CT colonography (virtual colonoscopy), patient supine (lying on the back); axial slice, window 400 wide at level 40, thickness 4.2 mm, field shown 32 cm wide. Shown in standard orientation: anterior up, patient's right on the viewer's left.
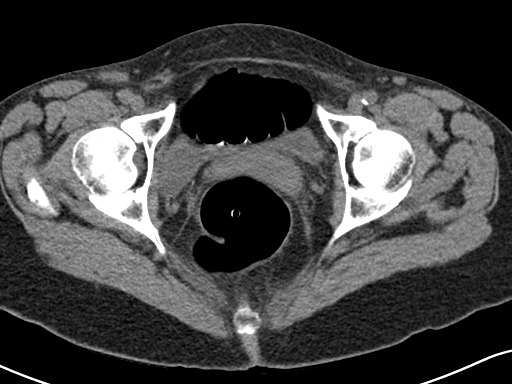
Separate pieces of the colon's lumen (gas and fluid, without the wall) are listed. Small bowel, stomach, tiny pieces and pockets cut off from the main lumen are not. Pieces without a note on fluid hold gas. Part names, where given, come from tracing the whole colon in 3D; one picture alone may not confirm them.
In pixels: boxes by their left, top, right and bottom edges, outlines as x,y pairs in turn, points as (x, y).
The slice lies about 14 cm below the top of the iliac crests. The open lumen of the colon shows in 2 places.
1. Loop of colon, near the midline: (l=195, t=71, r=308, b=141); 3.4 cm wide.
2. Loop of colon, near the midline: (l=199, t=180, r=288, b=267); 4.0 cm wide.
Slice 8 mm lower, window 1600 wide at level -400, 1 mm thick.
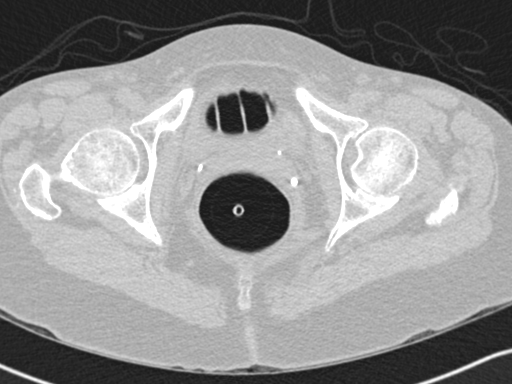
4 separate pieces of colon lumen.
1. Loop of colon, near the midline: (l=200, t=174, r=288, b=251); 4.5 cm wide.
2. Loop of colon, on the patient's right: (l=207, t=107, r=215, b=128); 0.5 cm wide.
3. Loop of colon, near the midline: (l=218, t=94, r=242, b=132); 1.3 cm wide.
4. Loop of colon, near the midline: (l=240, t=91, r=267, b=129); 1.3 cm wide.
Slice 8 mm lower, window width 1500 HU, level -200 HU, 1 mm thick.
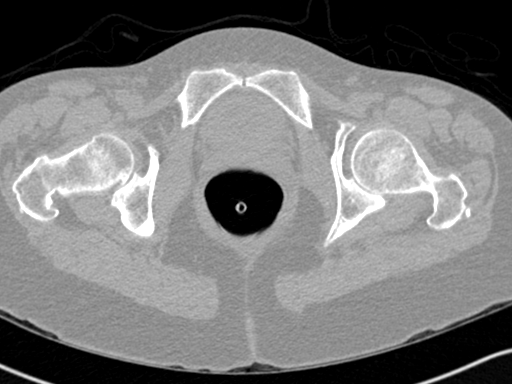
Colon lumen: one piece.
1. Loop of colon, near the midline: (l=205, t=171, r=282, b=234); 3.8 cm wide.